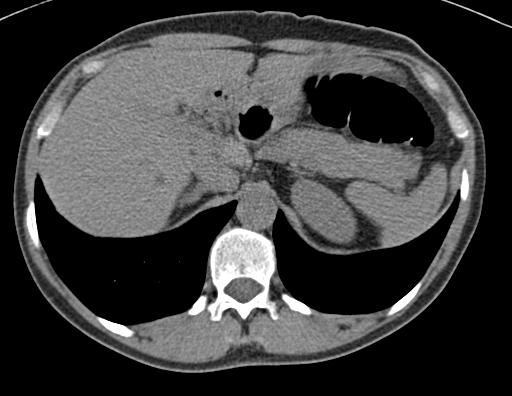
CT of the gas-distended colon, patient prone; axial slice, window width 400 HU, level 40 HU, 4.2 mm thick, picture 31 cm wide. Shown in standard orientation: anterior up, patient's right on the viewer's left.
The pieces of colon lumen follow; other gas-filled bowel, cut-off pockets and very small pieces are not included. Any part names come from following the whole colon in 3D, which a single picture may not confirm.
Positions are pixels; a box gives two corners and an outline is an SVG path.
Height: about 15 cm above the iliac crests. The open lumen of the colon shows in one place.
1. Left colic (splenic) flexure running into the transverse colon, on the patient's left: x1=316 y1=77 x2=429 y2=140; 3.2 cm wide; gas only.